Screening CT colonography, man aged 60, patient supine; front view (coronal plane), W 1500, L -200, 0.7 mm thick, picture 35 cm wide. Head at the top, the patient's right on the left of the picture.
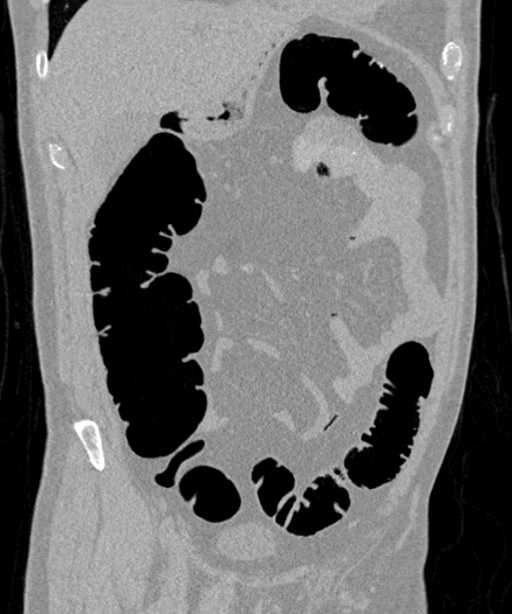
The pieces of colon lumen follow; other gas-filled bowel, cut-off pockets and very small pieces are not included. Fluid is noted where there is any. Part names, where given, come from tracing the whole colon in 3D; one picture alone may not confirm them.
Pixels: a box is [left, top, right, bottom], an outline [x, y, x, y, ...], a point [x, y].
7 separate pieces of colon lumen.
Ascending colon near the cecum, on the patient's right, at [89, 133, 206, 457]: 5.6 cm wide. Sigmoid colon, on the patient's right, at [180, 466, 239, 521]: 2.9 cm wide. Sigmoid colon, near the midline, at outline [269, 458, 276, 462, 275, 467, 284, 467, 293, 477, 291, 489, 280, 497, 271, 516, 263, 508, 258, 494, 258, 490, 264, 481, 264, 475, 262, 474, 255, 482, 252, 478, 254, 467, 261, 461]: 1.9 cm wide. Sigmoid colon, near the midline, at [276, 496, 294, 525]: 0.6 cm wide. Descending colon running into the splenic flexure, on the patient's left, at outline [309, 34, 351, 40, 358, 47, 351, 53, 354, 60, 361, 53, 371, 57, 369, 67, 375, 63, 379, 69, 384, 68, 408, 90, 414, 109, 406, 116, 413, 114, 416, 120, 409, 138, 400, 144, 369, 139, 361, 124, 361, 120, 369, 118, 368, 114, 359, 112, 354, 117, 331, 108, 327, 101, 328, 78, 324, 75, 316, 83, 319, 102, 313, 110, 297, 111, 284, 101, 280, 87, 283, 50, 291, 41, 300, 41]: 3.4 cm wide. Sigmoid colon, on the patient's left, at outline [328, 476, 339, 488, 346, 490, 349, 501, 347, 508, 342, 508, 337, 501, 334, 501, 332, 508, 341, 516, 313, 534, 303, 535, 289, 531, 287, 528, 294, 512, 300, 509, 301, 503, 306, 509, 310, 506, 311, 502, 304, 496, 305, 491, 308, 488, 316, 490, 319, 487, 319, 484, 315, 482, 318, 477, 325, 479]: 1.8 cm wide. Sigmoid colon, on the patient's left, at outline [407, 342, 418, 343, 425, 349, 432, 370, 426, 396, 419, 395, 415, 403, 418, 423, 412, 429, 416, 432, 412, 443, 406, 445, 408, 455, 398, 455, 404, 460, 393, 478, 388, 476, 388, 481, 375, 487, 363, 483, 359, 486, 350, 478, 345, 459, 354, 448, 359, 453, 373, 446, 362, 435, 370, 437, 377, 413, 389, 409, 380, 402, 384, 393, 393, 395, 384, 384, 396, 388, 386, 374, 388, 362, 394, 351]: 2.9 cm wide.